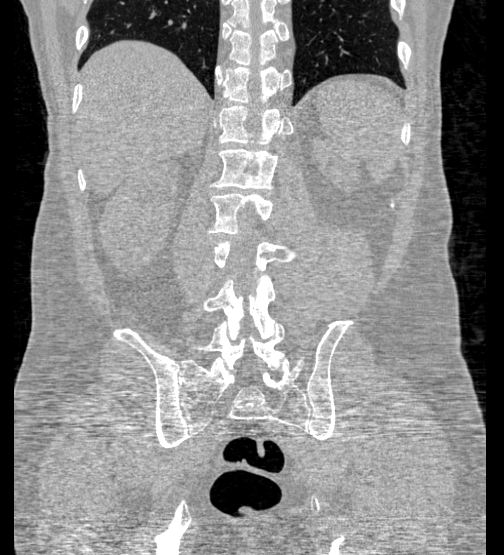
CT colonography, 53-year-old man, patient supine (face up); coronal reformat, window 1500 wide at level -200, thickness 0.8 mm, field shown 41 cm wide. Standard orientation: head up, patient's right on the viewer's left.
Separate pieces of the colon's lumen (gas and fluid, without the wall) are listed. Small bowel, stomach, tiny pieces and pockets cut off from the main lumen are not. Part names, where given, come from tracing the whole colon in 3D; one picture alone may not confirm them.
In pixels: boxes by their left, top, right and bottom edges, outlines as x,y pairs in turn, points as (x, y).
2 separate pieces of colon lumen.
1. Colonic loop, near the midline: (l=210, t=470, r=280, b=515); 3.0 cm wide; gas-filled, no fluid.
2. Colonic loop, near the midline: outline (241,438,253,440,255,442,256,453,261,458,266,454,264,442,270,441,274,443,283,457,281,468,278,471,269,471,250,464,245,457,242,457,240,460,226,459,224,457,224,451,227,445,231,441); 1.6 cm wide; gas only.